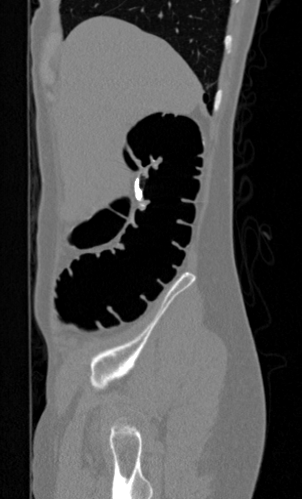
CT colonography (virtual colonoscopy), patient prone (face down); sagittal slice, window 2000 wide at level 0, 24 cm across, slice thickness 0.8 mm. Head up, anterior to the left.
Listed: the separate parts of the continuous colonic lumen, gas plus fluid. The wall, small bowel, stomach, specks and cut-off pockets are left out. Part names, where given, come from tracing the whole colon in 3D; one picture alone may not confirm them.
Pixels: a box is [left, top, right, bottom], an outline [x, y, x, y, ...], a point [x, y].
The plane lies 10 cm right of the midline. 4 separate pieces of colon lumen.
| Part | Place | Width | Content |
| --- | --- | --- | --- |
| stretch from the right colic (hepatic) flexure to the cecum | outline [156, 113, 192, 120, 202, 145, 196, 155, 201, 166, 194, 166, 199, 173, 192, 175, 198, 190, 193, 199, 179, 199, 193, 205, 193, 219, 175, 220, 190, 226, 189, 241, 185, 246, 170, 241, 184, 256, 179, 265, 171, 264, 175, 274, 169, 281, 155, 279, 162, 289, 152, 300, 138, 295, 146, 306, 133, 320, 122, 320, 107, 304, 118, 324, 105, 327, 95, 320, 95, 329, 85, 329, 65, 322, 55, 303, 64, 269, 72, 277, 71, 263, 81, 255, 98, 258, 105, 250, 114, 255, 115, 249, 124, 250, 126, 228, 139, 226, 136, 210, 151, 202, 137, 200, 134, 186, 143, 189, 149, 169, 157, 170, 163, 157, 150, 154, 143, 166, 127, 135] | 4.0 cm | under 5% fluid, tagged (1980 HU), up to 9 mm deep, fluid at [134, 185, 144, 200] |
| transverse colon | outline [104, 209, 108, 209, 125, 219, 118, 232, 108, 241, 90, 247, 79, 248, 71, 243, 70, 238, 74, 228, 88, 221, 96, 213] | 2.3 cm | filled with gas |
| transverse colon | [110, 198, 129, 215] | 1.0 cm | gas only |
| transverse colon running into the right colic (hepatic) flexure | [124, 150, 137, 169] | 0.5 cm | no fluid |